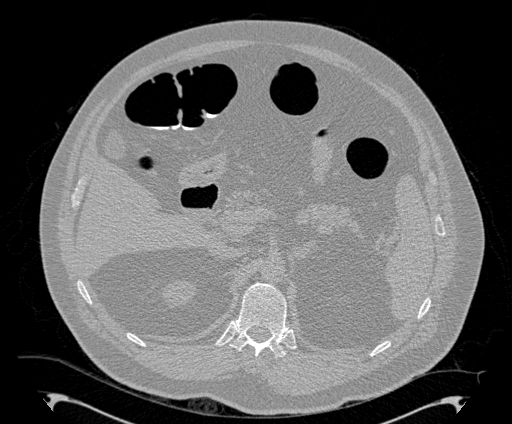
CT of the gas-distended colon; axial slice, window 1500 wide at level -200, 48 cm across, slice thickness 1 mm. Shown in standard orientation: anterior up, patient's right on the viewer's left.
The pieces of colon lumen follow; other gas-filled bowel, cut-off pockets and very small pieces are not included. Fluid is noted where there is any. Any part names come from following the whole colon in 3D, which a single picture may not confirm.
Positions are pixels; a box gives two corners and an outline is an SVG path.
Position: supine (lying on the back), as the fluid layers on the back side.
Height: about 15 cm above the top of the iliac crests. Colon lumen: 4 pieces.
| Part | Side | Place | Width | Content |
| --- | --- | --- | --- | --- |
| transverse colon | on the patient's right | x1=125 y1=64 x2=236 y2=130 | 4.2 cm | a little fluid, contrast-tagged, about 640 HU, fluid at x1=171 y1=123 x2=193 y2=130 |
| hepatic flexure | on the patient's right | x1=141 y1=157 x2=150 y2=168 | 0.7 cm | gas |
| transverse colon | on the patient's left | x1=270 y1=63 x2=317 y2=114 | 4.1 cm | gas |
| descending colon | on the patient's left | x1=347 y1=138 x2=387 y2=178 | 3.5 cm | gas |